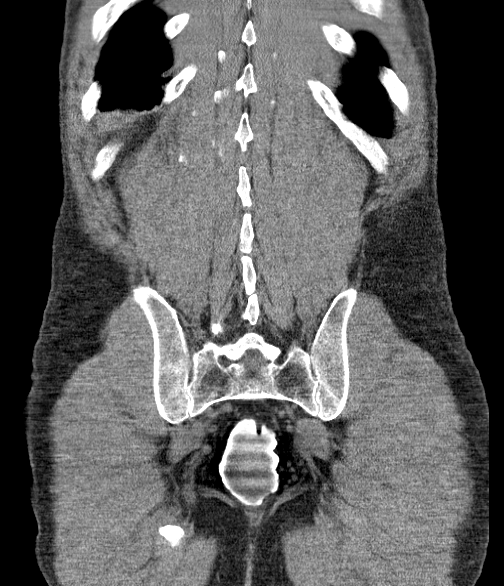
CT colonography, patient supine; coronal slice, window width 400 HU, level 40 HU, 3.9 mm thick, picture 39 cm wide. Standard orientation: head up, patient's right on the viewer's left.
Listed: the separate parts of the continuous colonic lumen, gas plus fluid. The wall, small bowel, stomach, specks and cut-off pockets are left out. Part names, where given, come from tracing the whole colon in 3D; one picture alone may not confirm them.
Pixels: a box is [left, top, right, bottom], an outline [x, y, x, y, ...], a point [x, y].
Colon lumen: one piece.
1. Colonic loop, near the midline: [220, 419, 278, 505]; 4.3 cm wide; filled with fluid, tagged bright, near 300 HU.